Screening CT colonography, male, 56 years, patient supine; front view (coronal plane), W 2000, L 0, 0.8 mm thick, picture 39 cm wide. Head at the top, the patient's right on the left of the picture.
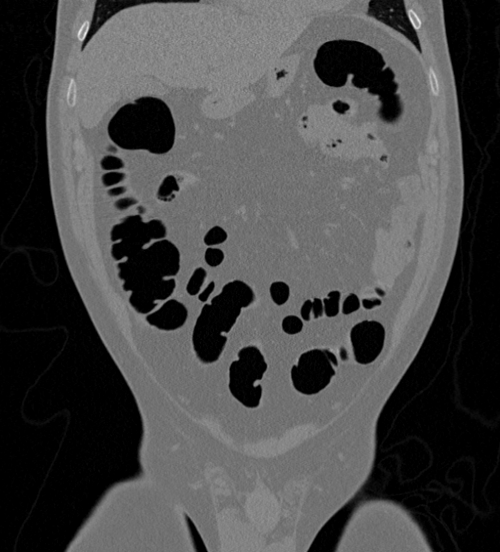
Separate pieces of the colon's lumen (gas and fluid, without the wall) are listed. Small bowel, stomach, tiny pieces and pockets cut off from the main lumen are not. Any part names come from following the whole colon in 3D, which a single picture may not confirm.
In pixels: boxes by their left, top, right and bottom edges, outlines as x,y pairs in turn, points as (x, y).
The open lumen of the colon shows in 10 places.
| Part | Side | Place | Width | Content |
| --- | --- | --- | --- | --- |
| ascending colon near the right colic (hepatic) flexure | on the patient's right | (l=102, t=157, r=121, b=169) | 0.9 cm | gas only |
| ascending colon near the right colic (hepatic) flexure | on the patient's right | (l=103, t=172, r=122, b=184) | 0.9 cm | filled with gas |
| right colic (hepatic) flexure | on the patient's right | (l=108, t=97, r=174, b=153) | 3.7 cm | filled with gas |
| stretch from the ascending colon to the cecum | on the patient's right | outline (136,215,144,223,159,221,164,228,163,236,150,238,141,246,143,250,165,240,178,252,175,273,161,277,163,281,173,280,171,292,165,298,155,298,152,301,155,304,146,312,132,304,133,291,124,288,125,280,120,277,119,263,124,263,128,257,123,255,117,259,112,252,113,245,122,241,121,238,112,239,114,226) | 3.1 cm | gas only |
| cecum | on the patient's right | (l=147, t=300, r=186, b=329) | 2.1 cm | gas-filled, no fluid |
| sigmoid colon | on the patient's right | outline (235,281,249,288,251,300,239,308,229,329,219,332,225,340,217,357,212,361,205,361,198,354,193,341,198,317,206,304,211,305,213,298,218,296,226,285) | 2.3 cm | gas-filled, no fluid |
| sigmoid colon | near the midline | (l=229, t=347, r=266, b=406) | 2.1 cm | filled with gas |
| sigmoid colon | on the patient's left | (l=292, t=349, r=336, b=393) | 2.7 cm | gas only |
| descending colon running into the splenic flexure | on the patient's left | outline (339,40,362,43,380,54,384,62,380,70,388,68,393,75,391,80,396,85,393,93,397,97,399,111,391,120,382,115,380,95,369,91,367,86,355,85,353,73,347,73,344,83,339,86,327,84,319,77,314,64,318,50,326,42) | 2.9 cm | no fluid |
| sigmoid colon | on the patient's left | (l=351, t=321, r=383, b=363) | 2.4 cm | no fluid |